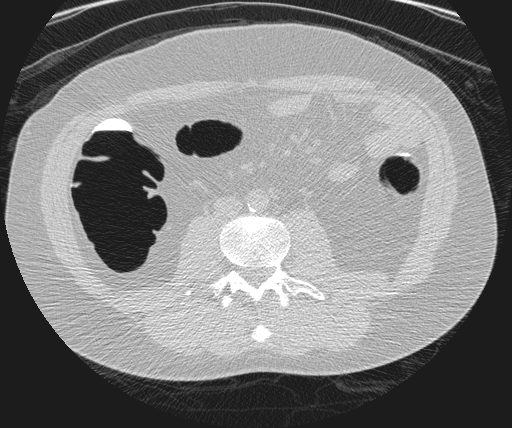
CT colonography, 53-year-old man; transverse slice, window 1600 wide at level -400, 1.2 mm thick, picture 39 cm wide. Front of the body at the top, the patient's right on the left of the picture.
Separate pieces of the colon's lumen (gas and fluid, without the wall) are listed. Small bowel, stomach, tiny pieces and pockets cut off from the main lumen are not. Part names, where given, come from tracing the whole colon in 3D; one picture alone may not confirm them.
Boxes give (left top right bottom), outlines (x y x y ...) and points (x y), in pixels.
Position: prone, as the fluid layers on the anterior side.
Level: about 5 cm above the iliac crests. The open lumen of the colon shows in 3 places.
1. Colon, on the patient's right: (72 119 166 272); 5.4 cm wide; fluid fills about 5%, tagged (1090 HU), up to 12 mm deep, fluid at (92 119 131 133).
2. Colon, on the patient's right: (176 120 241 156); 2.7 cm wide; filled with gas.
3. Colon, on the patient's left: outline (396 153 408 153 409 154 406 155 401 154 400 157 404 161 408 161 412 164 418 173 417 183 412 187 415 188 404 193 400 193 387 177 381 179 380 176 382 165 389 158 397 158 399 156 395 154); 2.2 cm wide; filled with gas.